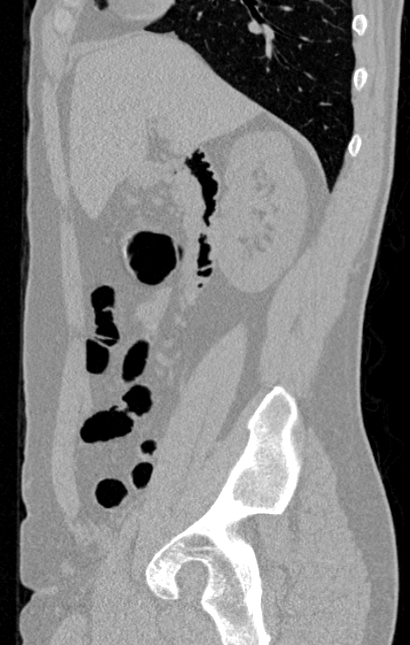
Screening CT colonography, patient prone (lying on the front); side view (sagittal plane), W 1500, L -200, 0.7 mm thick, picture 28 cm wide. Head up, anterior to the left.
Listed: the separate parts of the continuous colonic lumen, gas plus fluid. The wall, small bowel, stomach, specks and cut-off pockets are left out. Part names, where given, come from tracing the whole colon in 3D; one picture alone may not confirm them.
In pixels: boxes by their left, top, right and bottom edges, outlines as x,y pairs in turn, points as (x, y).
The plane lies 6 cm right of the midline. Colon lumen: one piece.
| Part | Place | Width | Content |
| --- | --- | --- | --- |
| transverse colon | (l=128, t=232, r=175, b=284) | 2.9 cm | filled with gas |